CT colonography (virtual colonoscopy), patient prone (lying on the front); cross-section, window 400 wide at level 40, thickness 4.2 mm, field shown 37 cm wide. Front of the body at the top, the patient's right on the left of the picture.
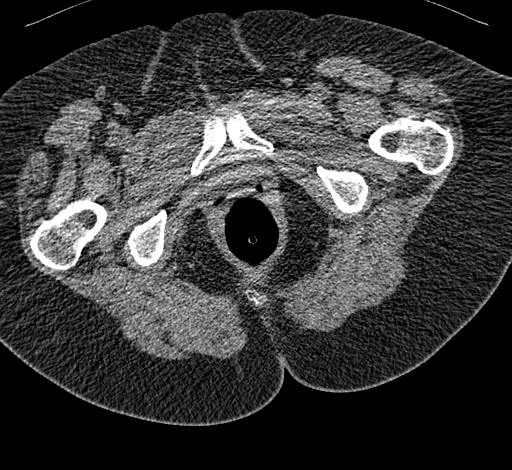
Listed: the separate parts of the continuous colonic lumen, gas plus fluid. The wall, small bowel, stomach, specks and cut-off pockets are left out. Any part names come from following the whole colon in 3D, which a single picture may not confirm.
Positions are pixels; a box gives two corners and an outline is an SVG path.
The slice lies about 16 cm below the iliac crests. Colon lumen: one piece.
1. Rectum, near the midline: x1=227 y1=201 x2=277 y2=262; 3.5 cm wide; no fluid.